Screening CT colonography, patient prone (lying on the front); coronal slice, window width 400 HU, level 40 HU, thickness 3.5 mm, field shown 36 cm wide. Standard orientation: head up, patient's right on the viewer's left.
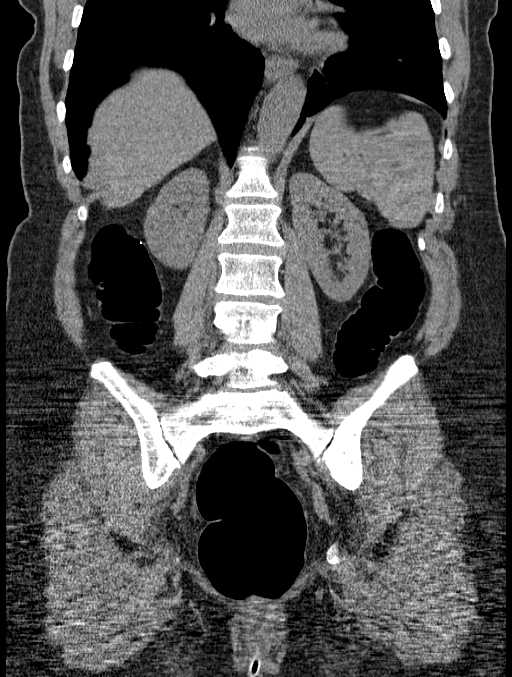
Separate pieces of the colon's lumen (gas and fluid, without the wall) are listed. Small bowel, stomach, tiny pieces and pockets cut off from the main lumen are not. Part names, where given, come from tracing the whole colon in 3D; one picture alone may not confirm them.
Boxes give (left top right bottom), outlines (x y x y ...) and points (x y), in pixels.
Colon lumen: 5 pieces.
Right colic (hepatic) flexure running into the ascending colon, on the patient's right, at (93 237 160 320): 3.6 cm wide, filled with gas. Right colic (hepatic) flexure, on the patient's right, at outline (110 227 117 227 120 228 122 231 119 232 118 236 109 239 108 241 98 247 95 247 95 240 102 230): 0.9 cm wide, gas-filled, no fluid. Ascending colon, on the patient's right, at (113 324 154 341): 1.2 cm wide, gas-filled, no fluid. Rectum near the sigmoid colon, across the midline, at (197 443 305 598): 6.1 cm wide, gas only. Descending colon, on the patient's left, at outline (385 230 397 231 406 239 421 274 422 292 408 326 394 334 389 332 383 348 368 348 378 354 370 359 374 364 359 373 346 374 338 368 334 357 344 352 336 346 339 332 362 309 368 291 387 288 379 283 373 255 374 238): 3.0 cm wide, no fluid.